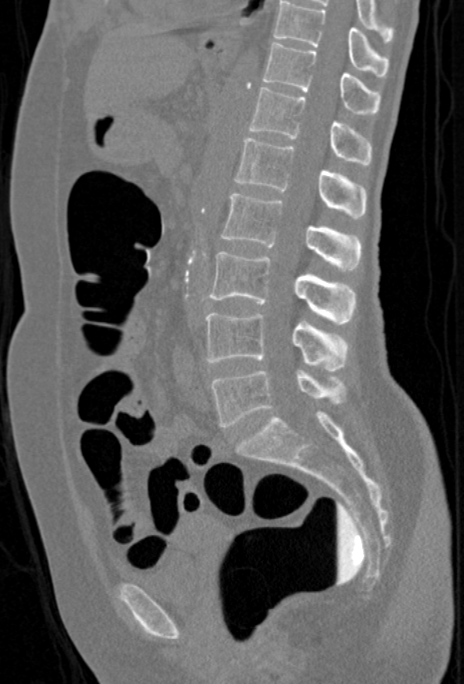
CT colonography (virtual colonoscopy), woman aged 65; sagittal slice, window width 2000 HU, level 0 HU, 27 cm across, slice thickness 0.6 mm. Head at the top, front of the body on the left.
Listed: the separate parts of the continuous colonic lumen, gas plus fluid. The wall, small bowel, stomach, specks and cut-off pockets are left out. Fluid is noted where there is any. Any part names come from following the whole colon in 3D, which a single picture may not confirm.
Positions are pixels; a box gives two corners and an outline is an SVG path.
Position: supine, as the fluid layers on the back side.
The plane lies in the midline. The open lumen of the colon shows in 5 places.
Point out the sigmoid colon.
x1=205 y1=463 x2=243 y2=514, 2.1 cm wide.
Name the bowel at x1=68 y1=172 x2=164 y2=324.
Transverse colon, 4.5 cm wide, a trace of fluid.
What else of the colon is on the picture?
Transverse colon, x1=83 y1=324 x2=120 y2=354, 1.5 cm wide.
Rectum near the sigmoid colon, outline M319 498L339 502L369 528L370 559L342 585L287 594L266 610L247 637H234L225 617L221 571L235 538L257 528L301 527Z, 4.3 cm wide, 20% of it is fluid, contrast-tagged, about 770 HU, up to 24 mm deep, fluid at x1=332 y1=502 x2=372 y2=585.
Rectosigmoid region, x1=254 y1=475 x2=306 y2=518, 2.4 cm wide.